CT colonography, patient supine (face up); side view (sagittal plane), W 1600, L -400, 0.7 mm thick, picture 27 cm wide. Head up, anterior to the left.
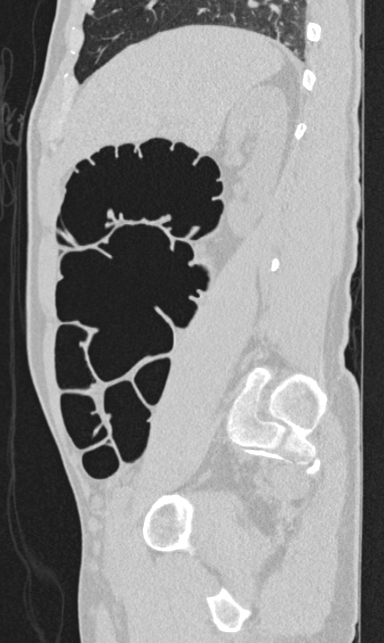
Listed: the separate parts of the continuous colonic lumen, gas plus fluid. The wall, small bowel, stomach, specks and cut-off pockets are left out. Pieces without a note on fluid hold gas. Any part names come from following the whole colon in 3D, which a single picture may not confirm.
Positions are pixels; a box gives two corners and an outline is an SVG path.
The plane lies 5 cm right of the midline. 2 separate pieces of colon lumen.
Cecum at outline M138 224L161 230L171 252L176 241L189 245L192 257L187 265L201 266L208 280L205 289H195L198 296H187L196 307L184 327L176 326L158 305L153 306L172 332L170 350L146 354L122 375L103 380L88 353L99 328L78 319L62 321L58 317L56 290L64 278L61 261L68 253L88 249L111 259L113 256L99 245L108 244L122 226Z: 5.3 cm wide. Transverse colon running into the right colic (hepatic) flexure at x1=57 y1=139 x2=222 y2=245: 4.5 cm wide.